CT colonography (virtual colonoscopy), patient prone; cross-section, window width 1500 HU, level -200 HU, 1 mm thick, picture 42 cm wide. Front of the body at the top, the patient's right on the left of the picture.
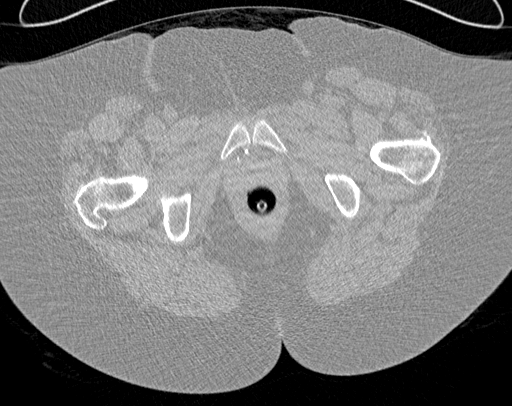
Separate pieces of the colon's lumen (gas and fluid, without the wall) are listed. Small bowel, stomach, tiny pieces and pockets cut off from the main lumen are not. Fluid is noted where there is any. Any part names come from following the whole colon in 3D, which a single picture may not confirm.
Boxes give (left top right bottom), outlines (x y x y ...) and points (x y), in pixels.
Height: about 16 cm below the top of the iliac crests. One piece of colon lumen.
1. Loop of colon, near the midline: outline (259 189 266 189 272 193 274 197 274 204 272 208 268 210 267 202 261 198 255 202 256 211 250 207 248 202 248 194 249 195 253 191); 0.8 cm wide.